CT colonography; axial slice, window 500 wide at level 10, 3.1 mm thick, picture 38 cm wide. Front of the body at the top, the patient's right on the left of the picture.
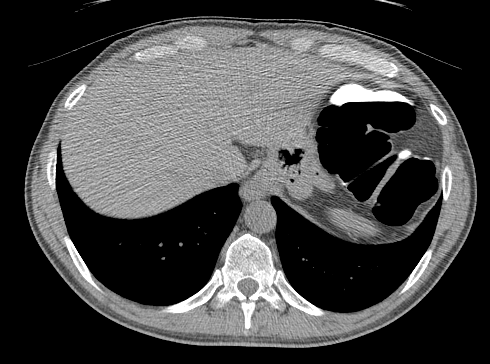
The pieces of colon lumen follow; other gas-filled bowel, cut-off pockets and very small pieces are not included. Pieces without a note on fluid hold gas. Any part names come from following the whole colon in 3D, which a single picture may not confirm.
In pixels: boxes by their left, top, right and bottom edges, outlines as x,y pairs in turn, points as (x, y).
Patient prone: fluid settles along the front wall.
Level: about 19 cm above the iliac crests. The open lumen of the colon shows in 3 places.
Colonic loop, on the patient's left, at outline (349,84,372,92,401,95,409,102,414,121,396,130,366,121,363,134,385,135,389,149,343,179,337,171,329,171,321,160,319,147,330,143,316,137,319,129,331,127,319,123,322,112,332,105,333,95): 3.4 cm wide, 20% of it is fluid, tagged bright, near 820 HU, up to 19 mm deep, fluid at (l=331, t=84, r=409, b=107). Colonic loop, on the patient's left, at outline (393,157,394,158,385,167,382,175,366,198,359,199,354,192,348,187,365,174): 1.4 cm wide. Colonic loop, on the patient's left, at outline (410,158,416,159,419,163,429,161,433,165,433,174,426,185,428,187,435,181,436,188,427,198,418,202,404,222,398,224,383,222,374,213,374,209,384,207,378,199,400,167): 2.8 cm wide.
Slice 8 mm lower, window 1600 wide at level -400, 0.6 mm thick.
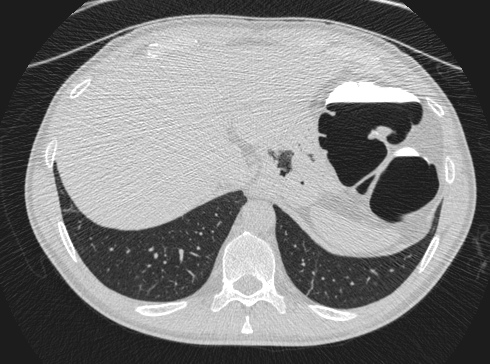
3 separate pieces of colon lumen.
Colonic loop, on the patient's left, at outline (348,81,404,90,419,100,421,108,418,122,410,121,404,138,396,143,387,139,397,133,389,126,379,124,370,129,366,138,382,142,386,153,352,185,340,180,328,150,319,140,327,137,319,130,321,115,336,114,327,108,327,99,336,87): 3.9 cm wide, fluid fills about 25%, tagged bright, near 850 HU, up to 20 mm deep, fluid at (l=327, t=81, r=419, b=106). Colonic loop, on the patient's left, at (l=357, t=177, r=373, b=193): 0.6 cm wide. Colonic loop, on the patient's left, at outline (404,148,413,149,428,166,434,166,438,185,432,198,423,205,401,213,397,217,399,220,389,221,372,210,370,201,395,153): 4.1 cm wide, about 5% fluid, tagged bright, near 950 HU, up to 9 mm deep, fluid at (l=394, t=148, r=420, b=158).
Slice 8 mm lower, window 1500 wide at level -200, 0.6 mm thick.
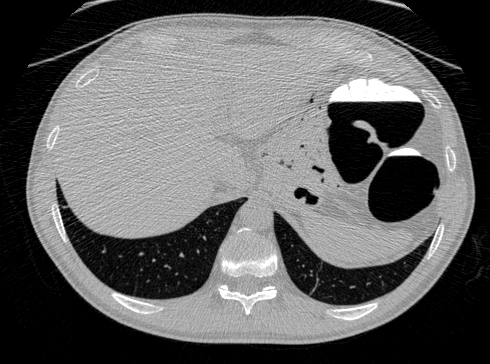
Colon lumen: 2 pieces.
Colonic loop, on the patient's left, at outline (359,78,375,78,411,91,420,100,423,116,408,140,393,147,378,138,376,128,368,121,352,120,353,127,369,134,365,141,376,144,382,153,363,179,348,182,332,159,329,128,333,123,328,109,335,89): 4.0 cm wide, about 25% fluid, contrast-tagged, about 830 HU, up to 22 mm deep, fluid at (l=330, t=78, r=420, b=105). Colonic loop, on the patient's left, at (l=368, t=148, r=438, b=221): 4.6 cm wide, 5% of it is fluid, contrast-tagged, about 890 HU, up to 8 mm deep, fluid at (l=389, t=148, r=420, b=157).